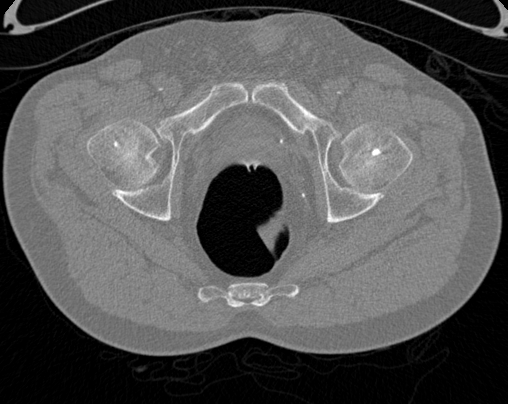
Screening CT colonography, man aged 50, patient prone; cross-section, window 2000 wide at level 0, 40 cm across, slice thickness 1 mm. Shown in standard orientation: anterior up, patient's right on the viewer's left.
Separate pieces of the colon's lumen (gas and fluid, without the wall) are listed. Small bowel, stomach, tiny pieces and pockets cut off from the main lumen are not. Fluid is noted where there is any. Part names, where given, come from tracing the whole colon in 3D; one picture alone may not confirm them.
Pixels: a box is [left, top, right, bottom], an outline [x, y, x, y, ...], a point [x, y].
Height: about 13 cm below the iliac crests. The open lumen of the colon shows in 2 places.
| Part | Side | Place | Width | Content |
| --- | --- | --- | --- | --- |
| rectum | near the midline | [197, 165, 281, 276] | 4.8 cm | gas-filled; some tagged residue lies along the wall |
| rectum | near the midline | [275, 232, 287, 258] | 0.8 cm | gas |